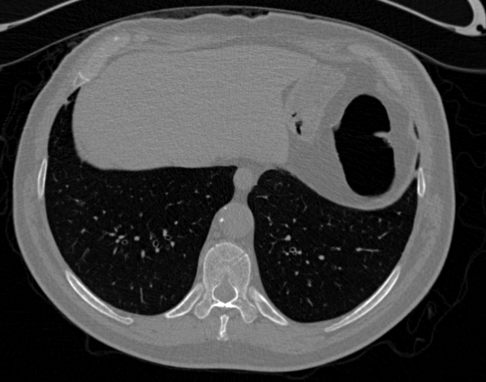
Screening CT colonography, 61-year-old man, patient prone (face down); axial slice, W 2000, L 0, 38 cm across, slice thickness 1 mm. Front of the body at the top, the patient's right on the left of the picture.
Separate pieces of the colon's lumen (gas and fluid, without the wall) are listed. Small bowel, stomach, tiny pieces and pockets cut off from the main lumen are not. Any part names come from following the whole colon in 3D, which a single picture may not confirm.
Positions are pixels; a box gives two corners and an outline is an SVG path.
Level: about 20 cm above the iliac crests. The open lumen of the colon shows in one place.
1. Splenic flexure, on the patient's left: x1=334 y1=95 x2=394 y2=194; 3.9 cm wide; gas only.
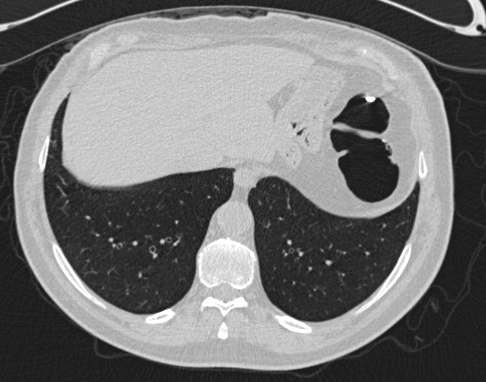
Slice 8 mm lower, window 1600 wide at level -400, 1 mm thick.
2 separate pieces of colon lumen.
1. Splenic flexure, on the patient's left: outline M332 130L352 132L364 139H379L384 144L390 153L387 158L398 171L395 187L386 197L367 201L350 189L339 166V158L349 150H336L331 138Z; 3.8 cm wide; gas only.
2. Splenic flexure, on the patient's left: outline M355 96L364 98L365 102L363 105L372 103L377 98L383 103L388 117L386 126L381 132L353 127L342 121H333Z; 2.1 cm wide; gas, with bright residue at its wall.
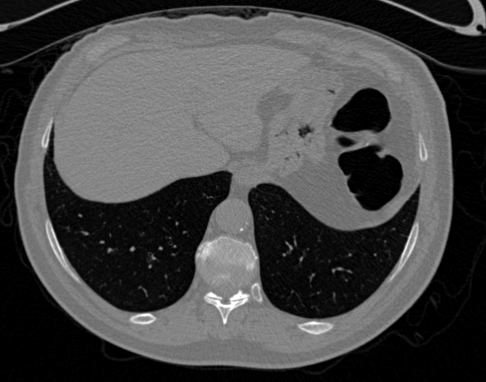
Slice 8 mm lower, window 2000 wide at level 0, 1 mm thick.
Colon lumen: 2 pieces.
1. Splenic flexure, on the patient's left: x1=333 y1=89 x2=389 y2=131; 3.0 cm wide; gas-filled, no fluid.
2. Descending colon running into the splenic flexure, on the patient's left: x1=339 y1=146 x2=401 y2=209; 3.4 cm wide; gas-filled, no fluid.